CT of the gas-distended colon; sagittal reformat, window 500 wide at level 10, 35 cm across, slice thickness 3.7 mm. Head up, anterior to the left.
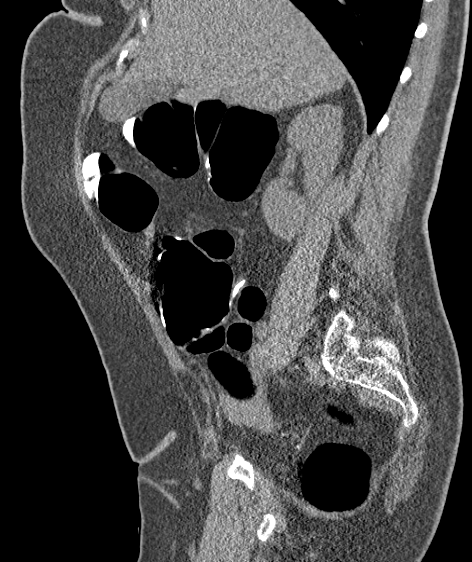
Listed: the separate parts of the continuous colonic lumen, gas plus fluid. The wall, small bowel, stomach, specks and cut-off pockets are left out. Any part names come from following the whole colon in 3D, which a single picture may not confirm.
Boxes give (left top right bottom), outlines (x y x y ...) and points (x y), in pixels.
Position: prone (lying on the front), as the fluid layers on the front side.
The plane lies 5 cm right of the midline. Colon lumen: 7 pieces.
Colon at outline (95 153 103 156 112 166 100 170 101 179 134 176 156 196 156 206 144 226 132 228 112 220 85 191 83 164 89 155): 3.5 cm wide, about 25% fluid, tagged (760 HU), up to 14 mm deep, fluid at (83 153 101 204). Colon at outline (162 104 166 104 178 120 180 116 176 105 192 111 198 163 195 171 189 175 184 175 182 169 172 163 169 167 173 175 167 173 138 146 133 146 123 132 128 120 135 118 141 125 149 109): 3.5 cm wide, 5% of it is fluid, contrast-tagged, about 870 HU, up to 11 mm deep, fluid at (123 118 137 146). Colon at (159 238 231 342): 4.5 cm wide, gas-filled; some tagged residue lies along the wall. Colon at outline (217 101 223 107 221 110 222 112 208 145 205 148 201 144 196 122 197 108 202 104 208 104 209 102): 1.7 cm wide, gas-filled, no fluid. Colon at (210 108 277 200): 4.0 cm wide, gas, with bright residue at its wall. Colon at outline (219 352 234 360 236 364 237 362 242 366 245 371 244 373 247 376 248 388 246 389 246 392 245 391 239 394 234 392 229 385 219 377 211 366 210 357): 1.7 cm wide, gas only. Rectum at (303 446 368 508): 4.6 cm wide, gas-filled, no fluid.